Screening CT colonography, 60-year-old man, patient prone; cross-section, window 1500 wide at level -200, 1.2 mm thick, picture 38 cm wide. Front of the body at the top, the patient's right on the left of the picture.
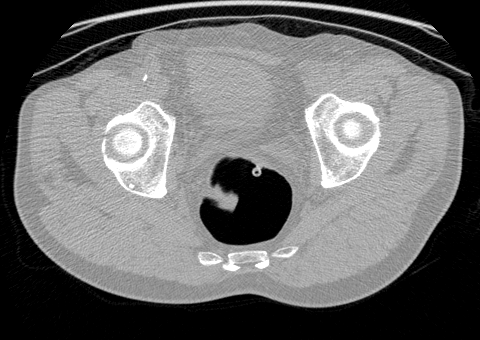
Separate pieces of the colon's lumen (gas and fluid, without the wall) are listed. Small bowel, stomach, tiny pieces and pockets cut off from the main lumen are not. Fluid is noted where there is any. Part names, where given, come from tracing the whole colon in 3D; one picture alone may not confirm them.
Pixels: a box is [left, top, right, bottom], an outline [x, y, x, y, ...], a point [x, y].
The slice lies about 12 cm below the iliac crests. Colon lumen: one piece.
| Part | Side | Place | Width |
| --- | --- | --- | --- |
| rectum | across the midline | [200, 159, 291, 244] | 4.0 cm |